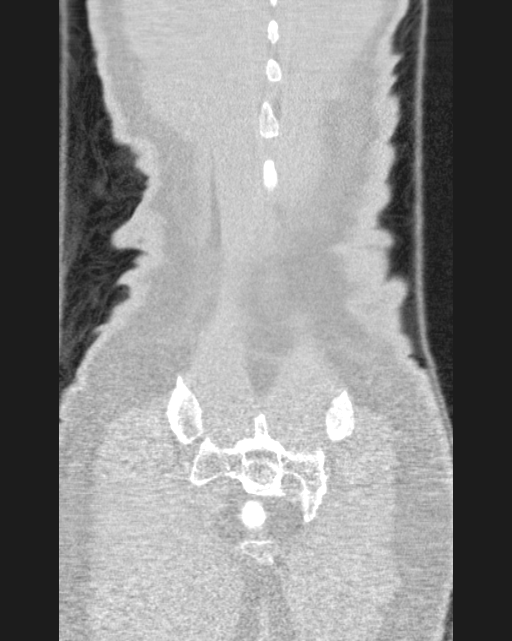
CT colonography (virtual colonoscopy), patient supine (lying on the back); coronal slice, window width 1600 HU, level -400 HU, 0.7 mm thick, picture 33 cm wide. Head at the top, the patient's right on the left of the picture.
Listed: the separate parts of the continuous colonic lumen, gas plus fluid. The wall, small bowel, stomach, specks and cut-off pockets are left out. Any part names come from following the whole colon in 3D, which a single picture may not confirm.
Boxes give (left top right bottom), outlines (x y x y ...) and points (x y), in pixels.
One piece of colon lumen.
1. Rectum near the sigmoid colon, near the midline: (238 501 272 531); 1.8 cm wide; filled with fluid, tagged (800 HU).